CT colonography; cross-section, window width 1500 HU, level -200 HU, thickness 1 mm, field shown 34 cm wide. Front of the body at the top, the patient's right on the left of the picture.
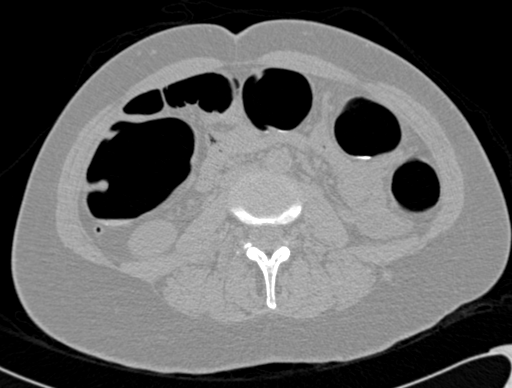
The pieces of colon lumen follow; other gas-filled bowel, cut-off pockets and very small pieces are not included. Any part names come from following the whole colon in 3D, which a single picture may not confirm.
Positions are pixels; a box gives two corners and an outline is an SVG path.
Patient supine: fluid settles along the back wall.
Height: about 5 cm above the iliac crests. Colon lumen: 4 pieces.
1. Cecum near the ascending colon, on the patient's right: x1=87 y1=118 x2=193 y2=226; 5.3 cm wide; a little fluid, not tagged, about 100 HU, up to 6 mm deep, fluid at x1=98 y1=218 x2=129 y2=226.
2. Transverse colon, near the midline: x1=243 y1=69 x2=311 y2=129; 3.9 cm wide; filled with gas.
3. Transverse colon, on the patient's left: x1=335 y1=98 x2=400 y2=159; 3.6 cm wide; a little fluid, tagged bright, near 290 HU, up to 3 mm deep, fluid at x1=354 y1=155 x2=371 y2=159.
4. Descending colon, on the patient's left: x1=392 y1=161 x2=438 y2=210; 3.1 cm wide; gas only.
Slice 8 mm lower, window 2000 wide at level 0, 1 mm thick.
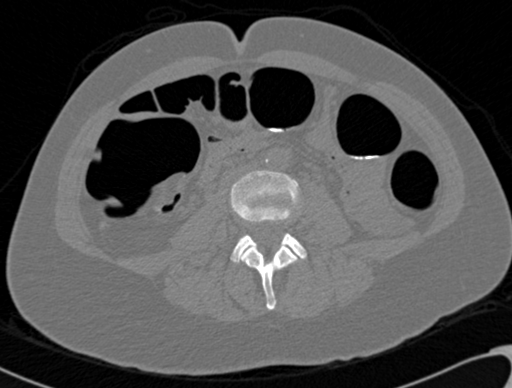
Colon lumen: 4 pieces.
1. Cecum near the ascending colon, on the patient's right: outline M158 118L182 119L193 127L199 150L192 168L176 171L152 185L134 212L109 215L107 208H121L123 203L111 194L101 199L94 197L86 184L91 162L102 159L100 138L112 121L136 123Z; 4.5 cm wide; gas only.
2. Transverse colon, near the midline: x1=249 y1=68 x2=313 y2=127; 3.9 cm wide; gas, with bright residue at its wall.
3. Transverse colon, on the patient's left: x1=337 y1=94 x2=400 y2=159; 3.9 cm wide; 5% of it is fluid, tagged bright, near 690 HU, up to 3 mm deep, fluid at x1=350 y1=155 x2=376 y2=159.
4. Descending colon, on the patient's left: x1=391 y1=151 x2=437 y2=208; 3.0 cm wide; no fluid.
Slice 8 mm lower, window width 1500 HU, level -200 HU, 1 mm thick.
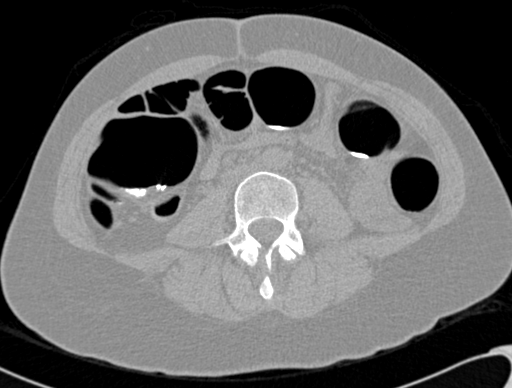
Colon lumen: 4 pieces.
1. Cecum, on the patient's right: x1=88 y1=116 x2=196 y2=196; 4.8 cm wide; fluid fills about 5%, tagged bright, near 770 HU, fluid at x1=121 y1=183 x2=166 y2=196.
2. Transverse colon, near the midline: x1=248 y1=67 x2=314 y2=125; 3.8 cm wide; gas, with bright residue at its wall.
3. Transverse colon, on the patient's left: x1=339 y1=107 x2=399 y2=158; 3.0 cm wide; 5% of it is fluid, tagged (1470 HU), up to 5 mm deep, fluid at x1=351 y1=151 x2=368 y2=158.
4. Descending colon, on the patient's left: x1=391 y1=158 x2=437 y2=210; 3.0 cm wide; filled with gas.